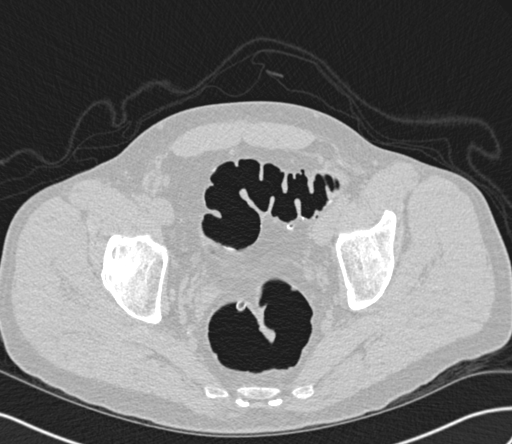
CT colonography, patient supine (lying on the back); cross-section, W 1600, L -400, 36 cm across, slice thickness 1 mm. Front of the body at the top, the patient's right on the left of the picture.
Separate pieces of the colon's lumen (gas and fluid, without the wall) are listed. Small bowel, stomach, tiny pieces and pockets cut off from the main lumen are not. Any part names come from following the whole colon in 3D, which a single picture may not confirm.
Positions are pixels; a box gives two corners and an outline is an SVG path.
Level: about 12 cm below the top of the iliac crests. 2 separate pieces of colon lumen.
| Part | Side | Place | Width | Content |
| --- | --- | --- | --- | --- |
| sigmoid colon | across the midline | outline M240 160L258 163L259 181L266 164L276 167L283 173V194L288 175L294 180L301 170L310 194L317 175L338 186L331 190L324 180L325 203L309 217L295 197L296 216L288 221L272 214L274 195L262 210L240 188L238 195L258 215L259 230L253 242L236 248L208 236L202 223L207 214L222 217L206 204L212 175L227 162L238 167Z | 2.8 cm | filled with gas |
| rectum near the sigmoid colon | across the midline | x1=209 y1=281 x2=311 y2=371 | 3.5 cm | gas-filled, no fluid |